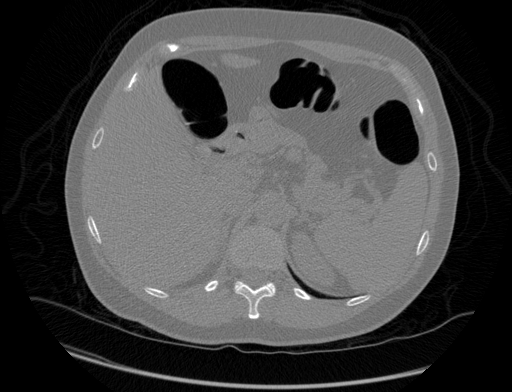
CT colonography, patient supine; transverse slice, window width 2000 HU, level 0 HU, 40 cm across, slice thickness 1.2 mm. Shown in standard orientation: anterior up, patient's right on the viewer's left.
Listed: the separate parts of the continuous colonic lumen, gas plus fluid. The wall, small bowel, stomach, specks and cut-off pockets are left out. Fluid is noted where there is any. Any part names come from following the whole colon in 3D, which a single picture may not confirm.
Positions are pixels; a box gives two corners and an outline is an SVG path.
Height: about 15 cm above the top of the iliac crests. 4 separate pieces of colon lumen.
| Part | Side | Place | Width |
| --- | --- | --- | --- |
| hepatic flexure | on the patient's right | x1=162 y1=60 x2=226 y2=137 | 3.5 cm |
| transverse colon | on the patient's left | outline M293 59L303 60L297 66L299 68L314 63L318 68L317 73L330 80L334 91L325 110L316 111L314 108L323 90L322 86L313 92L306 107L303 98L295 105L287 107H278L272 101L271 88L280 77L281 66Z | 2.5 cm |
| descending colon near the splenic flexure | on the patient's left | x1=361 y1=119 x2=367 y2=136 | 0.6 cm |
| descending colon running into the splenic flexure | on the patient's left | x1=374 y1=100 x2=417 y2=163 | 3.1 cm |
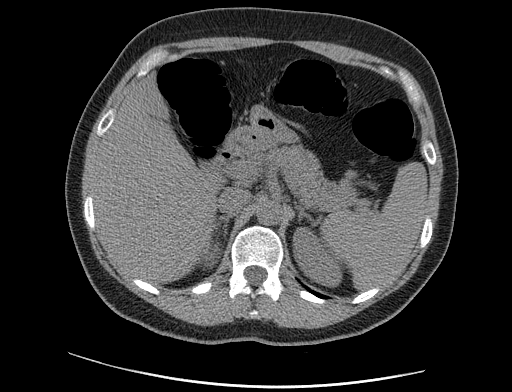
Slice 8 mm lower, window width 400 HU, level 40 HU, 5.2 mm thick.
5 separate pieces of colon lumen.
| Part | Side | Place | Width |
| --- | --- | --- | --- |
| hepatic flexure | on the patient's right | x1=159 y1=59 x2=230 y2=134 | 4.1 cm |
| ascending colon near the hepatic flexure | on the patient's right | x1=194 y1=139 x2=219 y2=144 | 0.4 cm |
| transverse colon | on the patient's left | x1=282 y1=61 x2=343 y2=114 | 2.5 cm |
| descending colon near the splenic flexure | on the patient's left | x1=354 y1=104 x2=412 y2=154 | 3.5 cm |
| splenic flexure | on the patient's left | x1=395 y1=142 x2=413 y2=158 | 0.6 cm |
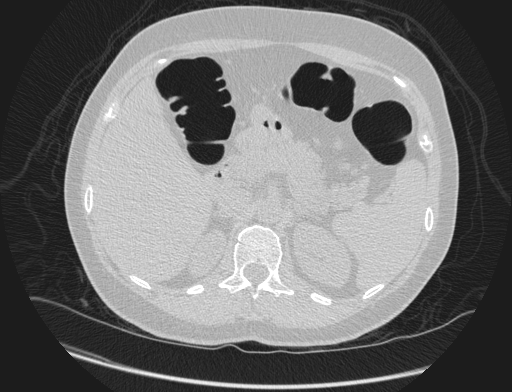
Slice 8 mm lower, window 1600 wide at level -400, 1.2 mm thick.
The open lumen of the colon shows in 3 places.
| Part | Side | Place | Width |
| --- | --- | --- | --- |
| hepatic flexure running into the ascending colon | on the patient's right | outline M197 58L211 59L219 66L221 75L214 80H223L224 85L217 91L225 89L230 96L221 106H230L234 112L227 138L203 141L223 147L221 157L213 163H202L190 154L188 145L193 142L186 138L185 128L176 120L189 107L184 104L173 110L171 104L181 97L165 98L156 83L159 73L172 62Z | 3.2 cm |
| transverse colon | on the patient's left | x1=291 y1=63 x2=354 y2=121 | 2.5 cm |
| descending colon near the splenic flexure | on the patient's left | x1=352 y1=101 x2=410 y2=164 | 3.4 cm |